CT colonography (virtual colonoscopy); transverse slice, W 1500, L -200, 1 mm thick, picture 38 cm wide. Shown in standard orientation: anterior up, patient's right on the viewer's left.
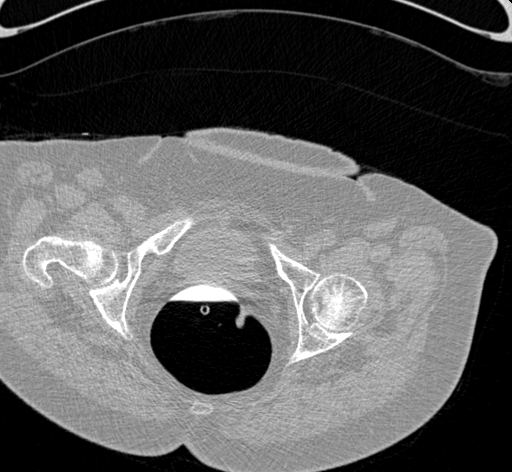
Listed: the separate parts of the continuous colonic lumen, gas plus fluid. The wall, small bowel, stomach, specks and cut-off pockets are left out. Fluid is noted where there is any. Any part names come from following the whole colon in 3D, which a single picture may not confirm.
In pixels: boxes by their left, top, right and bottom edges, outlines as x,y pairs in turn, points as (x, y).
The fluid lies against the front wall of the bowel, so the patient is prone (face down).
Level: about 14 cm below the iliac crests. One piece of colon lumen.
1. Rectum: (l=151, t=285, r=271, b=393); 6.3 cm wide; 10% of it is fluid, tagged (760 HU), up to 15 mm deep, fluid at (l=170, t=285, r=236, b=304).
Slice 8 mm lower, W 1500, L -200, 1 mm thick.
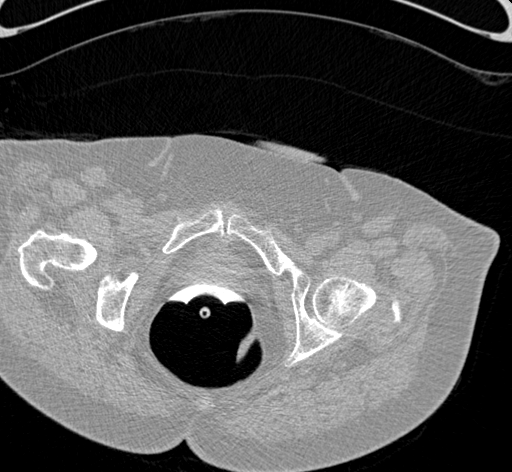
Colon lumen: one piece.
1. Rectum: (l=150, t=284, r=260, b=386); 6.4 cm wide; about 10% fluid, tagged (740 HU), up to 16 mm deep, fluid at (l=168, t=284, r=244, b=304).
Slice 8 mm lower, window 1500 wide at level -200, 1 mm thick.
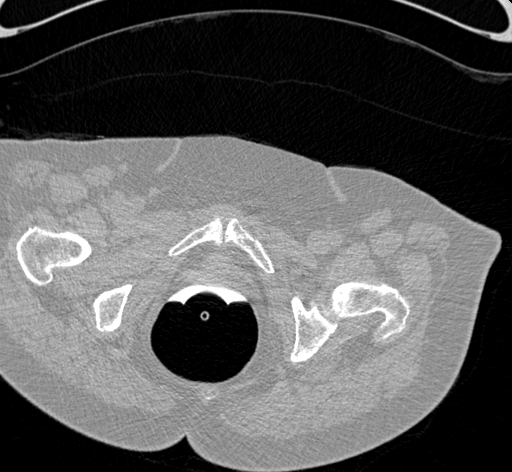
Colon lumen: one piece.
1. Rectum: (l=151, t=285, r=257, b=381); 7.1 cm wide; fluid fills about 10%, tagged (780 HU), up to 16 mm deep, fluid at (l=167, t=285, r=247, b=305).